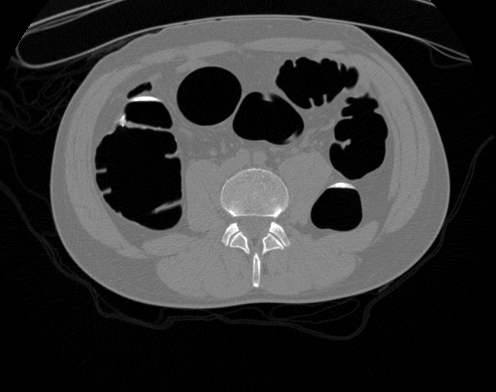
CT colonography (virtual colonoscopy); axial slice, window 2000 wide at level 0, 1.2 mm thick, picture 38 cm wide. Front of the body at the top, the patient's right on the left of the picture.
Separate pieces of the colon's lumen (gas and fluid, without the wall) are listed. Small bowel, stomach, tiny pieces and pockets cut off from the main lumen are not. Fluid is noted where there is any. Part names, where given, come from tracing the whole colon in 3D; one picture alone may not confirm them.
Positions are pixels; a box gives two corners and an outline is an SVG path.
The fluid lies against the front wall of the bowel, so the patient is prone (face down).
Level: about 2 cm above the iliac crests. Colon lumen: 7 pieces.
Ascending colon, on the patient's right, at x1=96 y1=126 x2=180 y2=229: 4.8 cm wide. Cecum-ascending junction, on the patient's right, at x1=125 y1=96 x2=171 y2=127: 2.1 cm wide, 15% of it is fluid, contrast-tagged, about 1240 HU, up to 5 mm deep, fluid at x1=132 y1=96 x2=159 y2=102. Sigmoid colon, on the patient's right, at x1=177 y1=67 x2=240 y2=124: 4.3 cm wide. Sigmoid colon, near the midline, at x1=233 y1=92 x2=303 y2=143: 3.1 cm wide. Sigmoid colon, on the patient's left, at outline M300 58L318 64L327 59L335 62L339 71L342 65L347 71L353 68L356 71V80L351 86H343L329 101L327 94L323 93L321 104H315L314 99L309 97L310 106L302 107L290 99L276 82L285 62L289 60L295 67Z: 2.8 cm wide. Descending colon, on the patient's left, at x1=311 y1=188 x2=361 y2=230: 3.2 cm wide, gas-filled; some tagged residue lies along the wall. Sigmoid colon, on the patient's left, at x1=330 y1=96 x2=386 y2=178: 2.9 cm wide.
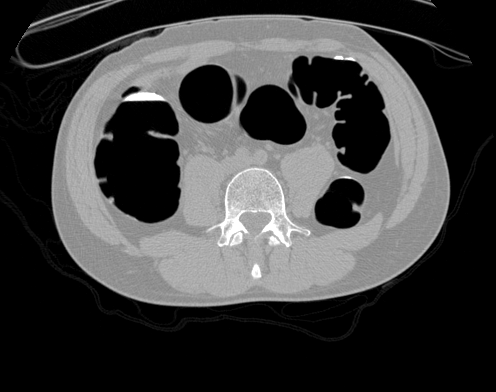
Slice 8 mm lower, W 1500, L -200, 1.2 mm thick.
6 separate pieces of colon lumen.
Ascending colon near the cecum, on the patient's right, at x1=94 y1=93 x2=179 y2=222: 5.5 cm wide, a little fluid, tagged bright, near 1500 HU, up to 7 mm deep, fluid at x1=126 y1=93 x2=163 y2=101. Sigmoid colon, on the patient's right, at x1=179 y1=65 x2=232 y2=122: 3.9 cm wide. Sigmoid colon, near the midline, at x1=238 y1=78 x2=245 y2=100: 0.6 cm wide. Sigmoid colon, near the midline, at x1=240 y1=85 x2=305 y2=143: 3.9 cm wide. Sigmoid colon, on the patient's left, at outline M301 56L308 65L315 57L355 62L361 68L358 75L367 76L363 84L375 85L383 102L381 112L387 120L389 139L369 171L360 172L343 164L337 155H344L346 147H337L332 135L336 124L346 122L335 117L341 109L337 103L350 99L352 94H341L339 89L333 102L319 107L318 93L313 90L311 103H307L292 79L293 62Z: 3.5 cm wide, gas, with bright residue at its wall. Descending colon, on the patient's left, at x1=315 y1=179 x2=363 y2=227: 2.5 cm wide.
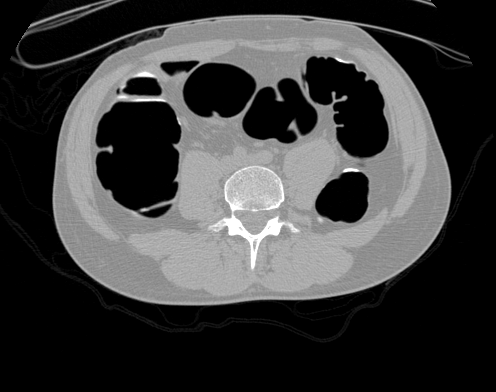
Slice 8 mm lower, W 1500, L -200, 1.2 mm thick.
The open lumen of the colon shows in 7 places.
Ascending colon near the cecum, on the patient's right, at x1=96 y1=98 x2=180 y2=209: 5.1 cm wide, a little fluid, contrast-tagged, about 550 HU, up to 4 mm deep, fluid at x1=134 y1=98 x2=145 y2=102. Cecum-ascending junction, on the patient's right, at x1=124 y1=72 x2=160 y2=94: 1.8 cm wide, about 20% fluid, contrast-tagged, about 530 HU, up to 6 mm deep, fluid at x1=133 y1=72 x2=156 y2=79. Ascending colon, on the patient's right, at x1=141 y1=205 x2=170 y2=216: 0.6 cm wide. Sigmoid colon, on the patient's right, at x1=183 y1=63 x2=254 y2=116: 3.7 cm wide. Sigmoid colon, near the midline, at outline M284 79L293 80L306 102L314 109V125L309 131L301 133L293 118L286 127L287 131H292L295 135V139L289 142L280 141L276 137L257 138L249 135L243 127V120L256 95L263 88L269 87L274 92V99L283 102L285 100L278 84Z: 3.0 cm wide. Sigmoid colon, on the patient's left, at outline M312 57L352 64L357 72L364 73L366 82L371 80L377 85L387 127V140L380 151L359 156L343 147L337 128L344 124L336 123L334 115L339 111L334 109V104L344 102L348 96L336 98L332 90L331 101L326 104L311 97L303 76Z: 3.5 cm wide, gas-filled; some tagged residue lies along the wall. Descending colon, on the patient's left, at x1=316 y1=172 x2=367 y2=222: 3.2 cm wide, gas, with bright residue at its wall.